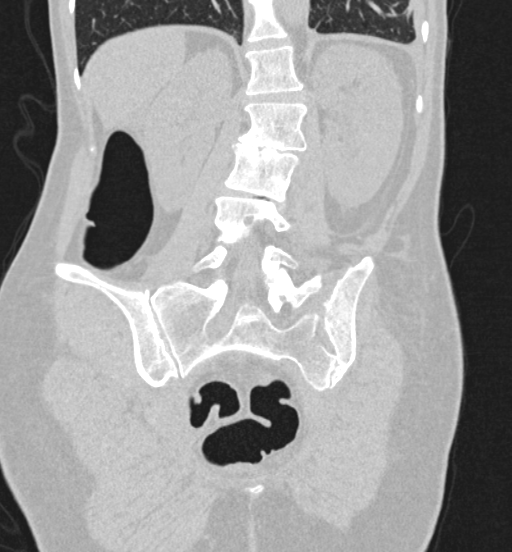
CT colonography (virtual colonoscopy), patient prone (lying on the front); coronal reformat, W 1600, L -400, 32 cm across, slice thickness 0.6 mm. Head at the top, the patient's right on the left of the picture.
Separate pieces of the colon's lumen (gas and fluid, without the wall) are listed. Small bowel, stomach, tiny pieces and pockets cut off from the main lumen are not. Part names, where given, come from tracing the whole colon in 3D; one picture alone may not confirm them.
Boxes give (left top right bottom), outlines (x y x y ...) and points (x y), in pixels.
3 separate pieces of colon lumen.
1. Colon, on the patient's right: (84 132 152 268); 3.9 cm wide; no fluid.
2. Colon, on the patient's right: outline (213 382 227 384 233 389 238 402 238 409 234 413 220 417 220 403 214 402 209 407 203 422 195 427 191 423 191 401 192 400 194 405 199 405 202 401 200 389 206 384); 1.3 cm wide; filled with gas.
3. Colon, near the midline: outline (273 382 281 382 288 389 289 396 279 397 279 404 292 407 296 412 297 427 292 440 269 452 261 449 261 458 253 463 237 460 218 464 209 460 203 451 205 439 223 426 254 420 265 428 271 427 270 419 251 410 251 392 255 387 267 387); 2.4 cm wide; no fluid.